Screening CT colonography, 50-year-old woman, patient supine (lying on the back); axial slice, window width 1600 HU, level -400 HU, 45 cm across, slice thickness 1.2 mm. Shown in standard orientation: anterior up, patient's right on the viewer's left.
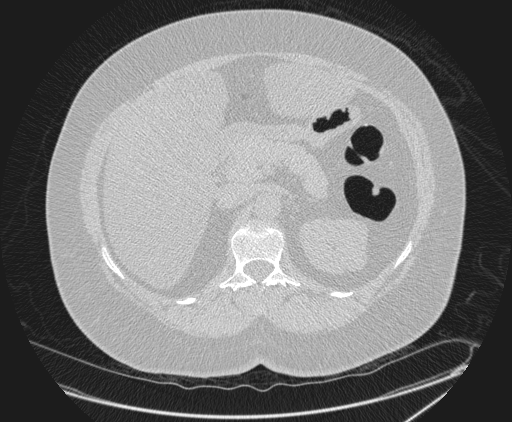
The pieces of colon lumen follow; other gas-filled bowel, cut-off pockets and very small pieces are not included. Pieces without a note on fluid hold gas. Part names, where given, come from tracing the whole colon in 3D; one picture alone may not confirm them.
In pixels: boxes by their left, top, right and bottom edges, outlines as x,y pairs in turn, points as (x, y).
The slice lies about 11 cm above the top of the iliac crests. The open lumen of the colon shows in 2 places.
Left colic (splenic) flexure, on the patient's left, at (l=345, t=126, r=382, b=164): 2.5 cm wide. Descending colon running into the left colic (splenic) flexure, on the patient's left, at (l=345, t=176, r=394, b=220): 2.3 cm wide.
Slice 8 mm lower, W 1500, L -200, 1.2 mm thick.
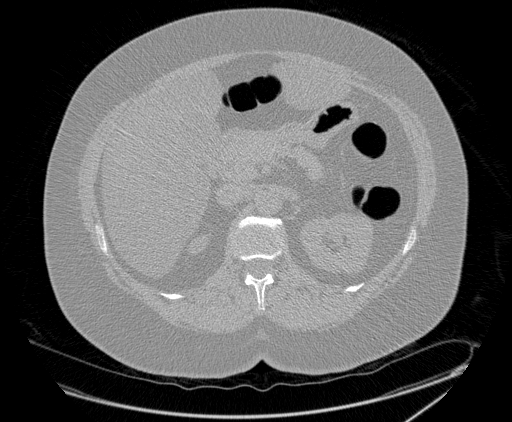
The open lumen of the colon shows in 4 places.
Transverse colon, near the midline, at (l=229, t=76, r=279, b=110): 2.1 cm wide. Left colic (splenic) flexure, on the patient's left, at (l=352, t=123, r=385, b=157): 2.5 cm wide. Left colic (splenic) flexure, on the patient's left, at (l=353, t=189, r=363, b=203): 0.7 cm wide. Descending colon near the left colic (splenic) flexure, on the patient's left, at (l=362, t=187, r=399, b=219): 2.5 cm wide.
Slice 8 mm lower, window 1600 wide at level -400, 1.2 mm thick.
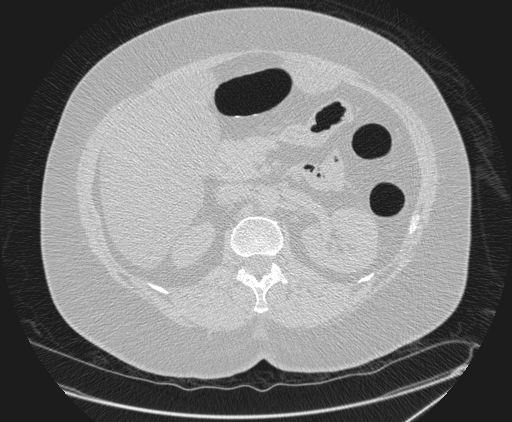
3 separate pieces of colon lumen.
Transverse colon, near the midline, at (l=215, t=69, r=290, b=115): 3.4 cm wide. Transverse colon near the left colic (splenic) flexure, on the patient's left, at (l=352, t=124, r=390, b=158): 2.9 cm wide. Descending colon near the left colic (splenic) flexure, on the patient's left, at (l=370, t=183, r=403, b=215): 2.8 cm wide.